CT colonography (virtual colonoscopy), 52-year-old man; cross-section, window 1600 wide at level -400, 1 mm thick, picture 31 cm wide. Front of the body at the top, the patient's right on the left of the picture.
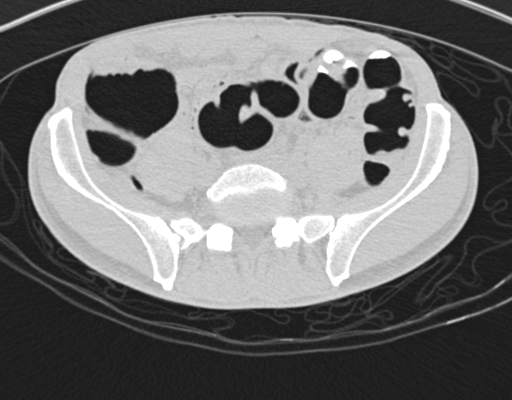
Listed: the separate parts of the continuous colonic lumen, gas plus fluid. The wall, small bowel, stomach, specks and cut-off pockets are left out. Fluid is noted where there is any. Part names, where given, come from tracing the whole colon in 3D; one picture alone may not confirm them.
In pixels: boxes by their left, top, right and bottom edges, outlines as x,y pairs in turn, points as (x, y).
Position: prone (face down), as the fluid layers on the front side.
Height: about 4 cm below the iliac crests. 8 separate pieces of colon lumen.
Cecum, on the patient's right, at (l=86, t=56, r=177, b=136): 4.5 cm wide, about 20% fluid, untagged (40 HU), up to 13 mm deep, fluid at (l=94, t=56, r=168, b=76). Upper cecum or lowest ascending colon, on the patient's right, at (l=87, t=131, r=133, b=164): 1.6 cm wide. Sigmoid colon, near the midline, at outline (266,81,289,86,298,101,289,114,278,116,263,106,256,89,251,89,250,104,240,105,237,119,242,124,257,114,270,124,271,134,262,145,252,149,234,144,218,146,203,136,199,116,207,104,212,103,218,109,221,94,230,86,250,87,252,83): 2.3 cm wide. Sigmoid colon, on the patient's left, at (l=309, t=67, r=346, b=117): 2.1 cm wide, a trace of fluid. Sigmoid colon, on the patient's left, at (l=345, t=68, r=357, b=86): 0.8 cm wide. Sigmoid colon near the descending colon, on the patient's left, at (l=364, t=57, r=399, b=87): 1.8 cm wide, gas, with bright residue at its wall. Junction of the sigmoid and descending colon, on the patient's left, at outline (394,87,408,91,401,94,401,99,405,103,409,101,407,103,409,108,413,107,411,125,408,128,401,125,396,130,397,134,400,137,406,137,407,141,402,147,390,150,380,148,371,153,368,152,364,140,365,135,380,132,381,129,373,123,366,122,365,111,370,104,383,100,387,92): 1.9 cm wide. Junction of the sigmoid and descending colon, on the patient's left, at (l=364, t=162, r=388, b=183): 1.1 cm wide.